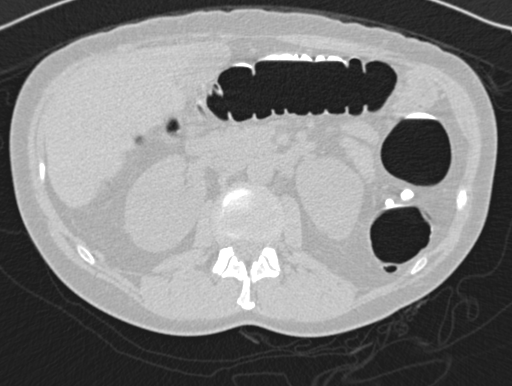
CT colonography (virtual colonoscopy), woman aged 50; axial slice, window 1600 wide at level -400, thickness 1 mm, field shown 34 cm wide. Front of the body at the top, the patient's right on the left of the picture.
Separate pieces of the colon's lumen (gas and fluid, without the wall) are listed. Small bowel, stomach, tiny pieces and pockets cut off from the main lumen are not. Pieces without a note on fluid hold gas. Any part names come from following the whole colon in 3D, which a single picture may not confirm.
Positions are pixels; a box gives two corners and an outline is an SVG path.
The fluid lies against the anterior wall of the bowel, so the patient is prone.
Level: about 10 cm above the top of the iliac crests. 3 separate pieces of colon lumen.
1. Transverse colon, on the patient's left: x1=207 y1=54 x2=395 y2=120; 3.7 cm wide; fluid fills about 5%, tagged (790 HU), up to 7 mm deep, fluid at x1=262 y1=54 x2=344 y2=63.
2. Descending colon, on the patient's left: x1=371 y1=207 x2=429 y2=262; 3.4 cm wide; gas, with bright residue at its wall.
3. Transverse colon, on the patient's left: x1=381 y1=113 x2=450 y2=184; 4.2 cm wide; about 5% fluid, tagged (820 HU), up to 5 mm deep, fluid at x1=404 y1=113 x2=435 y2=120.
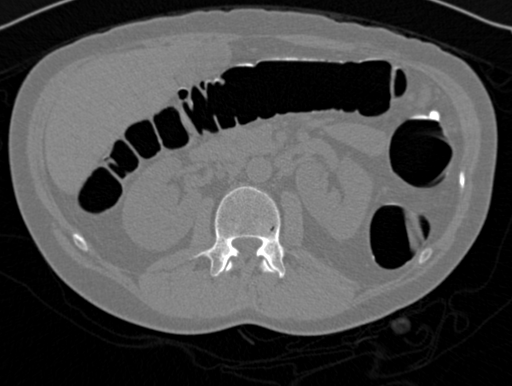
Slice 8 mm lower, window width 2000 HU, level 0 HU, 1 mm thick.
Colon lumen: 8 pieces.
1. Hepatic flexure, on the patient's right: x1=79 y1=168 x2=121 y2=211; 2.3 cm wide.
2. Hepatic flexure, on the patient's right: outline M117 141H122L132 152L137 160L136 166L130 171L125 170L124 175L122 177L110 166V164L114 166L118 165L117 162L111 156L114 145Z; 1.3 cm wide.
3. Hepatic flexure, on the patient's right: x1=125 y1=121 x2=159 y2=157; 1.7 cm wide.
4. Transverse colon running into the hepatic flexure, on the patient's right: x1=154 y1=108 x2=187 y2=147; 1.6 cm wide.
5. Transverse colon, across the midline: outline M270 57L318 58L320 63L341 65L384 61L390 66L388 107L374 115L362 114L357 108L347 111L334 107L276 112L265 118L258 115L245 123L234 115V125L227 127L221 126L214 113L212 119L217 130L203 127L199 132L184 108L185 103L191 111L194 109L192 89L195 87L206 101L208 84L217 82L222 86L226 71L253 68L268 62Z; 3.6 cm wide; under 5% fluid, tagged bright, near 250 HU, up to 3 mm deep, fluid at x1=269 y1=57 x2=311 y2=61.
6. Descending colon, on the patient's left: x1=370 y1=206 x2=412 y2=268; 2.4 cm wide.
7. Transverse colon, on the patient's left: x1=390 y1=111 x2=451 y2=186; 3.4 cm wide; 5% of it is fluid, tagged (880 HU), up to 7 mm deep, fluid at x1=412 y1=111 x2=439 y2=121.
8. Transverse colon, on the patient's left: x1=395 y1=70 x2=405 y2=95; 0.8 cm wide.
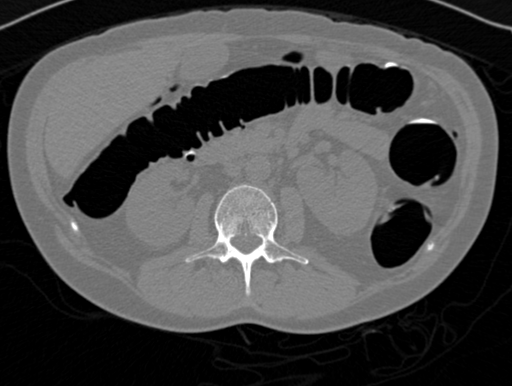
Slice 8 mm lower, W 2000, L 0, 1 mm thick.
5 separate pieces of colon lumen.
1. Transverse colon running into the hepatic flexure, across the midline: outline M269 65L290 67L294 72L305 67L309 100L299 102L296 97L292 105L285 101L276 112L247 121L240 117V125L230 129L219 119L222 133L214 135L208 130L207 140L196 130L198 147L182 149L181 156L166 154L149 160L135 175L121 203L105 216H90L74 199L72 205L64 200L79 177L116 137L126 136L135 120L144 117L152 124L156 110L166 105L175 110L183 97L192 96L195 87L206 88L238 71Z; 3.3 cm wide.
2. Transverse colon, on the patient's left: x1=314 y1=67 x2=331 y2=102; 1.1 cm wide.
3. Transverse colon, on the patient's left: x1=336 y1=62 x2=412 y2=113; 2.7 cm wide; under 5% fluid, contrast-tagged, about 830 HU, up to 5 mm deep, fluid at x1=383 y1=62 x2=398 y2=69.
4. Descending colon, on the patient's left: outline M401 200L420 204L430 230L414 253L404 262L394 266H383L375 257L371 236L376 226L390 220L393 212L406 203L397 202Z; 2.8 cm wide.
5. Transverse colon, on the patient's left: x1=390 y1=119 x2=455 y2=184; 3.7 cm wide; 5% of it is fluid, tagged bright, near 840 HU, up to 4 mm deep, fluid at x1=410 y1=119 x2=435 y2=124.